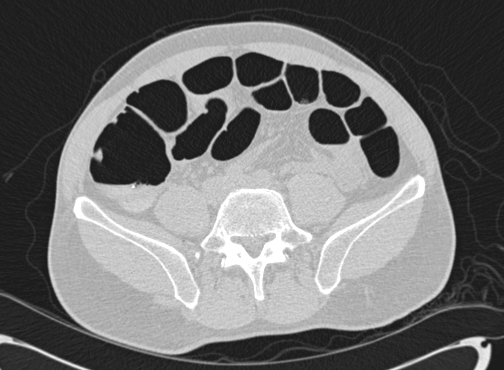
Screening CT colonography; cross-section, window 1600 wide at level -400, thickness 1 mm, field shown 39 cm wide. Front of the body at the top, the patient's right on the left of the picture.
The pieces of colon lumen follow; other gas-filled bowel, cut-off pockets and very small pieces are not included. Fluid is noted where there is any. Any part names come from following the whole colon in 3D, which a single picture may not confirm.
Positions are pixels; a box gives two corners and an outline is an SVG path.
Position: supine, as the fluid layers on the back side.
The slice lies about 3 cm below the top of the iliac crests. 3 separate pieces of colon lumen.
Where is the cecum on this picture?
On the patient's right, outline M160 80L175 83L183 93L185 100V121L171 131L159 127L142 110L127 102V98L133 92L138 93L140 88Z, 3.3 cm wide.
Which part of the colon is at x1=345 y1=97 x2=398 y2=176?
Junction of the sigmoid and descending colon, 2.6 cm wide.
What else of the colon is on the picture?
Cecum-ascending junction, on the patient's right, x1=90 y1=107 x2=169 y2=212, 5.1 cm wide, 25% of it is fluid, untagged (70 HU), up to 24 mm deep, fluid at x1=97 y1=182 x2=162 y2=212.